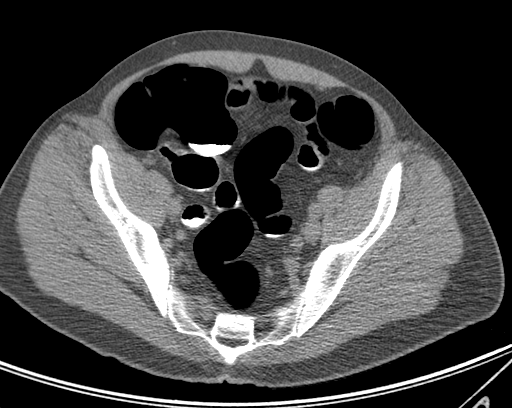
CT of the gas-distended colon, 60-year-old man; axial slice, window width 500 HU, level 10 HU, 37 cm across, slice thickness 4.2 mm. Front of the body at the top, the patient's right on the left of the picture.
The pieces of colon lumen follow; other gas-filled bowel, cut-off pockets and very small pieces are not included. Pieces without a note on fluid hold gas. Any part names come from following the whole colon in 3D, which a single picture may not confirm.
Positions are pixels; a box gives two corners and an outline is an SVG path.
Position: supine, as the fluid layers on the posterior side.
The slice lies about 9 cm below the top of the iliac crests. The open lumen of the colon shows in 5 places.
Colonic loop, on the patient's right, at x1=116 y1=66 x2=235 y2=155: 3.9 cm wide, 5% of it is fluid, contrast-tagged, about 1840 HU, up to 14 mm deep, fluid at x1=188 y1=136 x2=230 y2=155. Colonic loop, near the midline, at outline M230 212H241L251 226V235L240 252L231 258L224 257L220 262L222 268L248 266L254 274L251 275L255 277L251 296L246 302L239 303L230 298L212 273L205 271L206 267L200 263L195 250L197 237L221 215Z: 2.8 cm wide. Colonic loop, near the midline, at outline M274 129L284 130L290 138L291 146L274 174L264 180L277 189L279 207L257 216L242 196L235 176V164L248 144Z: 2.7 cm wide. Colonic loop, near the midline, at outline M281 217L287 219L288 224L285 230L280 231L277 236H268L267 233L261 229V223L273 218L276 221Z: 1.2 cm wide, 15% of it is fluid, contrast-tagged, about 420 HU, up to 4 mm deep, fluid at x1=267 y1=232 x2=279 y2=237. Colonic loop, on the patient's left, at x1=318 y1=97 x2=372 y2=144: 2.5 cm wide.
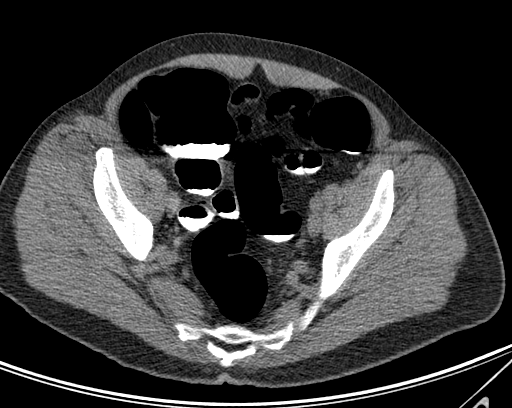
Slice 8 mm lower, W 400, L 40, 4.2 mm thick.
Colon lumen: 6 pieces.
Colonic loop, on the patient's right, at x1=121 y1=93 x2=149 y2=143: 1.9 cm wide. Colonic loop, on the patient's right, at x1=139 y1=69 x2=236 y2=158: 4.4 cm wide, about 20% fluid, tagged (1900 HU), up to 19 mm deep, fluid at x1=171 y1=132 x2=236 y2=158. Colonic loop, near the midline, at outline M223 222L238 224L243 233L240 249L228 250L225 257L228 260L242 256L251 259L264 278L262 300L245 318H234L223 311L194 265V241Z: 3.7 cm wide. Colonic loop, near the midline, at outline M255 145L268 154L264 159L275 171L280 195L276 206L278 215L283 217L292 213L298 218V225L287 239L277 241L266 238L243 215L236 187V169L242 154Z: 2.9 cm wide, 5% of it is fluid, contrast-tagged, about 710 HU, up to 7 mm deep, fluid at x1=262 y1=232 x2=293 y2=241. Colonic loop, near the midline, at x1=266 y1=141 x2=279 y2=152: 0.8 cm wide. Colonic loop, on the patient's left, at x1=311 y1=98 x2=369 y2=150: 3.4 cm wide.
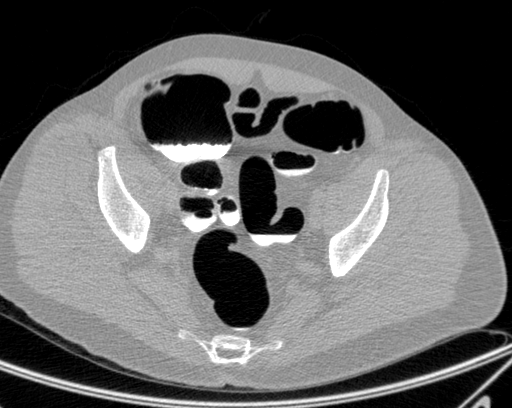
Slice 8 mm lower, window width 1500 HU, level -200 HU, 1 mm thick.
4 separate pieces of colon lumen.
Colonic loop, on the patient's right, at x1=142 y1=75 x2=235 y2=162: 5.3 cm wide, fluid fills about 25%, tagged (1670 HU), up to 23 mm deep, fluid at x1=151 y1=131 x2=235 y2=162. Colonic loop, near the midline, at outline M216 230L234 235V241L226 243L227 250L251 260L264 278L267 305L261 316L244 330L235 329L219 316L215 299L203 288L194 269L197 244Z: 3.8 cm wide, a little fluid, contrast-tagged, about 260 HU, up to 4 mm deep, fluid at x1=234 y1=326 x2=248 y2=330. Colonic loop, near the midline, at outline M253 157L266 162L274 181L272 192L276 208L268 224L272 226L277 223L288 208H295L302 215V224L290 241L261 245L249 235L243 220L240 174L244 162Z: 2.5 cm wide, about 15% fluid, tagged bright, near 840 HU, up to 11 mm deep, fluid at x1=249 y1=231 x2=297 y2=245. Colonic loop, on the patient's left, at x1=284 y1=101 x2=363 y2=151: 3.3 cm wide.